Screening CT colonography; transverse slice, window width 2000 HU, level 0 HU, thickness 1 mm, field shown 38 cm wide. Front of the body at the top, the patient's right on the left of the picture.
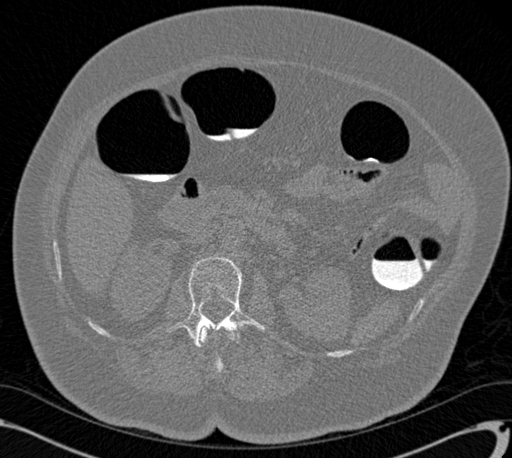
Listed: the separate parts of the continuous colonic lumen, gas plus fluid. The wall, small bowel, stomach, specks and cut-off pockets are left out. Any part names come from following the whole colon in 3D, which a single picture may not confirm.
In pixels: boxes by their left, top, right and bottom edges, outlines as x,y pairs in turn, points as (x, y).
The fluid lies against the back wall of the bowel, so the patient is supine (lying on the back).
Level: about 7 cm above the iliac crests. 5 separate pieces of colon lumen.
1. Colon, on the patient's right: (l=97, t=90, r=188, b=181); 5.7 cm wide; fluid fills about 5%, tagged bright, near 1220 HU, up to 7 mm deep, fluid at (l=125, t=173, r=175, b=181).
2. Colon, near the midline: (l=181, t=68, r=274, b=140); 5.1 cm wide; fluid fills about 10%, tagged (960 HU), up to 10 mm deep, fluid at (l=207, t=127, r=256, b=140).
3. Colon, on the patient's left: (l=341, t=101, r=408, b=162); 4.4 cm wide; under 5% fluid, contrast-tagged, about 810 HU, up to 4 mm deep, fluid at (l=364, t=157, r=377, b=161).
4. Colon, on the patient's left: (l=374, t=237, r=416, b=289); 3.2 cm wide; about 65% fluid, tagged (960 HU), up to 24 mm deep, fluid at (l=374, t=258, r=416, b=289).
5. Colon, on the patient's left: (l=422, t=239, r=438, b=270); 1.2 cm wide; 25% of it is fluid, tagged (760 HU), up to 10 mm deep, fluid at (l=423, t=258, r=433, b=270).